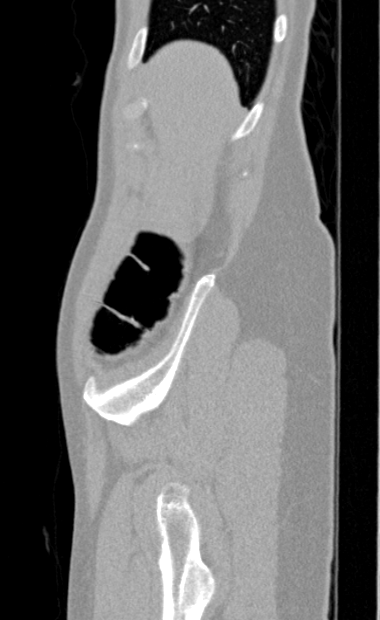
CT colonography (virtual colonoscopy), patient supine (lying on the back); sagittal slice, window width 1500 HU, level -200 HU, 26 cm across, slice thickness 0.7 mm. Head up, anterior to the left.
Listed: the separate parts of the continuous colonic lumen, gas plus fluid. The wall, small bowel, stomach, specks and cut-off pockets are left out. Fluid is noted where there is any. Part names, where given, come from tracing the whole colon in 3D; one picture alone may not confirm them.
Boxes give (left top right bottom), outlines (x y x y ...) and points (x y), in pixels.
The plane lies 12 cm right of the midline. Colon lumen: 2 pieces.
1. Cecum near the ascending colon: outline (102 308 111 312 122 322 126 322 135 329 141 330 138 338 126 343 123 349 116 352 106 352 98 348 92 342 92 331 95 318); 2.4 cm wide.
2. Ascending colon near the cecum: outline (141 233 170 240 180 255 181 266 177 287 166 297 166 313 151 327 143 328 133 315 122 314 104 302 126 257 131 257 145 271 151 269 132 252); 3.3 cm wide.